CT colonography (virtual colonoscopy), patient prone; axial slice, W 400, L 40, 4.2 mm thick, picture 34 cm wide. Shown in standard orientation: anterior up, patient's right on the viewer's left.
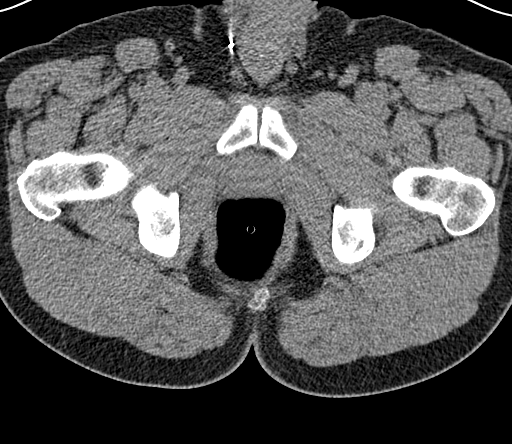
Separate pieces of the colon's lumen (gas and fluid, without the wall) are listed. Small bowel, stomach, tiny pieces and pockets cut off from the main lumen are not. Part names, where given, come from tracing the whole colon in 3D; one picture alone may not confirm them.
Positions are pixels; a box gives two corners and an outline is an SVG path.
The slice lies about 18 cm below the iliac crests. Colon lumen: one piece.
1. Rectum, near the midline: x1=218 y1=201 x2=282 y2=275; 3.8 cm wide; no fluid.